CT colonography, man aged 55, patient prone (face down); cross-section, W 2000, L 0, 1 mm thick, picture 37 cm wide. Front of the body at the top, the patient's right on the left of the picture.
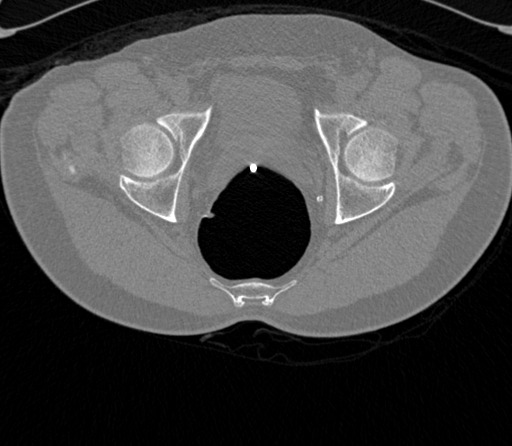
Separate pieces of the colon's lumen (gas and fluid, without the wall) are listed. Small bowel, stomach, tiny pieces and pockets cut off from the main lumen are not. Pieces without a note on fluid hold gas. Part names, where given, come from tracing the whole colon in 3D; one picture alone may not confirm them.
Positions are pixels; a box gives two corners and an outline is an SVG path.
The slice lies about 13 cm below the top of the iliac crests. Colon lumen: one piece.
1. Rectum, across the midline: x1=198 y1=167 x2=309 y2=278; 7.0 cm wide; gas, with bright residue at its wall.